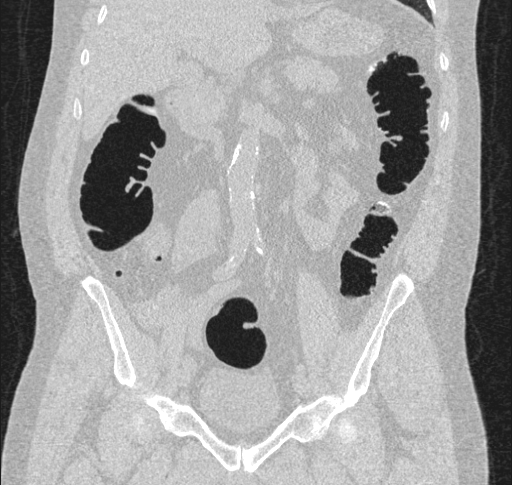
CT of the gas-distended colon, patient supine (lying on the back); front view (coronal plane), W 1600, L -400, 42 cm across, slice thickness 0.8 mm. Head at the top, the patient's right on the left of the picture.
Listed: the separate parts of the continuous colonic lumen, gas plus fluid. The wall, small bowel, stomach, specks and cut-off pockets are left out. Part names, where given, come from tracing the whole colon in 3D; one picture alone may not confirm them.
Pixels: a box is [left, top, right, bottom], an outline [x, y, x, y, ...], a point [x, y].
The open lumen of the colon shows in 7 places.
| Part | Side | Place | Width | Content |
| --- | --- | --- | --- | --- |
| ascending colon near the cecum | on the patient's right | outline [124, 105, 155, 117, 164, 133, 164, 142, 157, 146, 149, 141, 153, 155, 138, 153, 149, 165, 136, 166, 145, 171, 145, 179, 129, 176, 124, 185, 128, 193, 135, 183, 140, 184, 135, 198, 146, 186, 150, 189, 150, 220, 123, 244, 105, 250, 95, 245, 89, 235, 90, 231, 104, 230, 84, 220, 81, 188, 86, 183, 84, 176, 94, 149, 107, 128, 121, 121, 118, 114] | 3.9 cm | gas-filled, no fluid |
| ascending colon near the hepatic flexure | on the patient's right | [133, 96, 153, 105] | 0.6 cm | no fluid |
| sigmoid colon near the rectum | near the midline | [206, 299, 265, 368] | 3.1 cm | no fluid |
| sigmoid-descending junction | on the patient's left | [341, 251, 376, 296] | 2.5 cm | gas-filled, no fluid |
| descending colon near the sigmoid colon | on the patient's left | outline [369, 215, 374, 218, 387, 217, 394, 222, 397, 229, 394, 234, 392, 233, 390, 235, 391, 240, 386, 244, 387, 246, 381, 246, 383, 252, 379, 252, 377, 256, 372, 257, 351, 247, 352, 242, 361, 237, 359, 233, 363, 231, 365, 219] | 2.2 cm | gas-filled, no fluid |
| descending colon near the left colic (splenic) flexure | on the patient's left | outline [391, 54, 414, 60, 417, 71, 406, 74, 422, 77, 418, 87, 430, 92, 425, 99, 426, 123, 422, 126, 426, 128, 419, 130, 427, 135, 424, 141, 427, 154, 417, 174, 410, 181, 402, 181, 404, 189, 394, 193, 378, 186, 378, 175, 386, 173, 380, 160, 381, 146, 385, 141, 395, 147, 394, 141, 402, 141, 403, 137, 386, 136, 389, 131, 378, 125, 378, 119, 391, 110, 377, 111, 375, 106, 380, 101, 373, 99, 380, 92, 370, 94, 367, 86, 378, 66, 385, 64] | 3.2 cm | gas-filled, no fluid |
| descending colon | on the patient's left | [372, 202, 391, 215] | 1.0 cm | both gas and fluid |